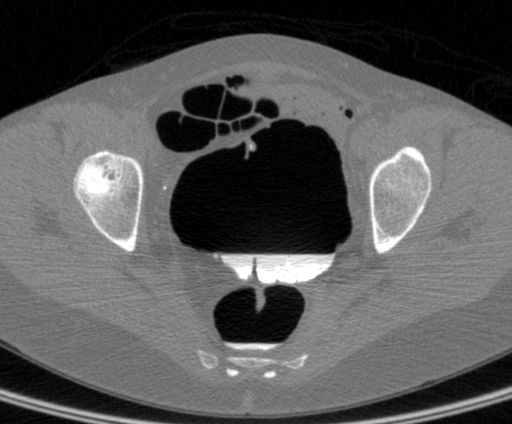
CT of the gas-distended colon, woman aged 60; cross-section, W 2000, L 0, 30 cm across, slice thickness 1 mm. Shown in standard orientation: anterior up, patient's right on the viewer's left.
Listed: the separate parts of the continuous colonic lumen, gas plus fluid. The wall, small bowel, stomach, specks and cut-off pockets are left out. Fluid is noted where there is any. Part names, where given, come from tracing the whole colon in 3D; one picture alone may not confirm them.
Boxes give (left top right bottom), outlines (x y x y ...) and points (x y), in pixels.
Position: supine (face up), as the fluid layers on the posterior side.
The slice lies about 11 cm below the iliac crests. The open lumen of the colon shows in 2 places.
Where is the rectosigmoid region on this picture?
Near the midline, (214 287 302 350), 2.4 cm wide, 10% of it is fluid, contrast-tagged, about 660 HU, up to 7 mm deep, fluid at (223 339 282 350).
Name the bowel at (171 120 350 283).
Ascending colon running into the cecum, 7.5 cm wide, about 15% fluid, tagged bright, near 940 HU, up to 22 mm deep, fluid at (211 247 334 283).